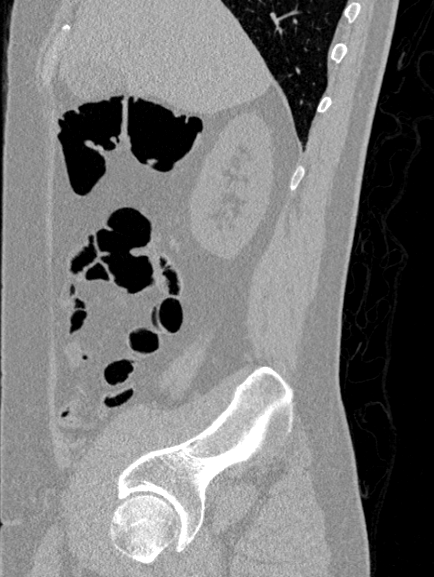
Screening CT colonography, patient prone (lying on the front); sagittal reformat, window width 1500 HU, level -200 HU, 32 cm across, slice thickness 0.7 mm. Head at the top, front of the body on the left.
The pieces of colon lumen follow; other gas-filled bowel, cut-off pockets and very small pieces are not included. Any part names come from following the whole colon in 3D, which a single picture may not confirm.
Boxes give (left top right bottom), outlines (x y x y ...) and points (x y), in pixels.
The plane lies 7 cm right of the midline. Colon lumen: 3 pieces.
Transverse colon at outline (122 96 119 102 121 120 116 136 118 142 114 135 108 138 114 147 105 149 89 138 83 140 86 147 96 151 103 159 104 172 81 195 70 181 63 145 58 136 62 130 59 120 65 120 67 111 72 110 78 115 79 107 84 104 103 100 109 102 112 97): 2.8 cm wide, gas only. Cecum near the ascending colon at outline (126 207 147 219 150 229 148 241 144 245 133 246 128 251 134 257 146 256 151 267 151 281 135 292 129 292 127 287 116 282 109 265 102 258 111 253 102 251 97 240 98 231 113 230 108 225 112 214): 2.6 cm wide, gas only. Transverse colon running into the right colic (hepatic) flexure at outline (130 97 133 103 139 98 159 105 169 110 175 118 184 116 185 124 189 118 200 120 201 130 195 134 189 149 172 163 170 169 162 171 154 168 158 160 153 157 141 162 132 151 128 133): 3.7 cm wide, filled with gas.